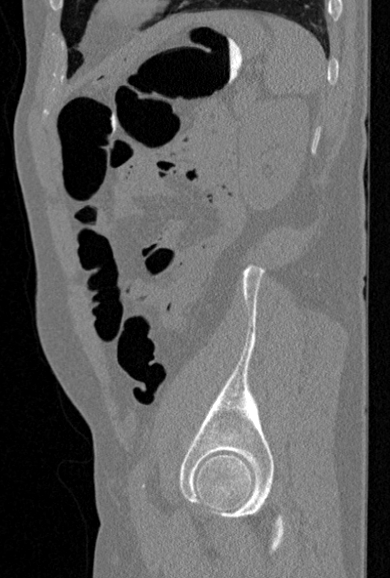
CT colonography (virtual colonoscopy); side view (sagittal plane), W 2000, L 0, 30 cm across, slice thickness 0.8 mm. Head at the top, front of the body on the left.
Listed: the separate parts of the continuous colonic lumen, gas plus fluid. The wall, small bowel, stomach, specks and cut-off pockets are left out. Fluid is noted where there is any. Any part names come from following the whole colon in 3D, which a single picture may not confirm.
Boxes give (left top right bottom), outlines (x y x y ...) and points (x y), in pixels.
The fluid lies against the back wall of the bowel, so the patient is supine (face up).
The plane lies 10 cm left of the midline. The open lumen of the colon shows in 5 places.
1. Transverse colon: (58 97 111 199); 4.0 cm wide; gas-filled; some tagged residue lies along the wall.
2. Sigmoid colon: outline (83 230 90 230 107 240 116 267 115 285 121 304 121 316 116 334 108 340 99 335 95 326 97 317 93 308 101 302 93 300 93 297 99 290 90 288 88 283 101 267 85 269 78 253 78 237); 2.4 cm wide.
3. Descending colon: outline (121 86 134 92 138 99 160 100 170 106 171 113 178 118 179 123 171 138 161 145 151 147 125 130 117 115 115 99); 3.4 cm wide.
4. Sigmoid colon near the descending colon: outline (134 317 142 318 148 325 146 337 153 344 153 358 147 364 149 366 159 364 165 374 154 390 152 400 147 404 139 401 134 394 136 387 145 392 147 389 145 382 130 375 118 361 118 342 125 329 124 324); 2.7 cm wide.
5. Descending colon running into the left colic (splenic) flexure: outline (199 28 208 28 239 47 242 59 230 83 224 83 210 94 191 97 180 94 172 97 153 89 142 91 129 83 129 78 136 75 149 58 161 52 193 48 212 53 209 46 191 39 191 32); 3.7 cm wide; 10% of it is fluid, tagged (860 HU), up to 13 mm deep, fluid at (226 38 242 83).